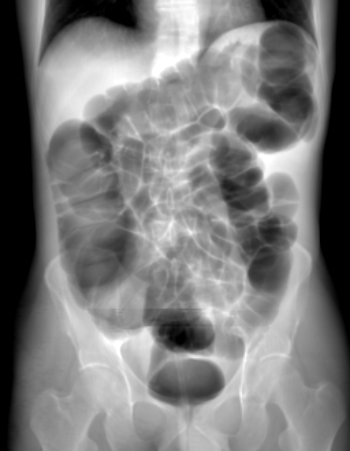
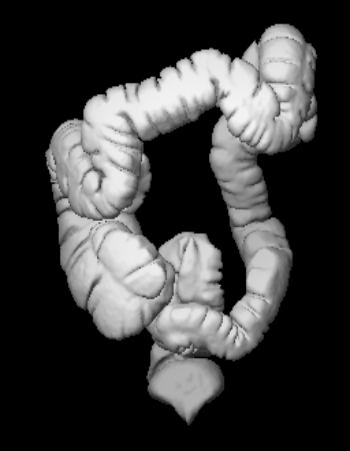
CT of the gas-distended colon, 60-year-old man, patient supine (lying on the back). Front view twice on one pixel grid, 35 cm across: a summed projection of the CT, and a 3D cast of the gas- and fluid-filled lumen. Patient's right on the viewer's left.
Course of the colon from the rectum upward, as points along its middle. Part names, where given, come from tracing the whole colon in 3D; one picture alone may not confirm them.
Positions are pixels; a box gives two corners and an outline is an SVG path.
Rectum: (x=189, y=415) -> (x=204, y=383) -> (x=188, y=370) -> (x=175, y=356).
Rectosigmoid region: (x=175, y=356) -> (x=193, y=335) -> (x=172, y=321).
Sigmoid colon: (x=172, y=321) -> (x=167, y=286) -> (x=181, y=252) -> (x=205, y=257) -> (x=204, y=293) -> (x=195, y=322) -> (x=175, y=336) -> (x=191, y=320) -> (x=222, y=340) -> (x=251, y=324) -> (x=266, y=289).
Junction of the sigmoid and descending colon: (x=266, y=289) -> (x=270, y=273) -> (x=262, y=244) -> (x=253, y=228).
Descending colon: (x=253, y=228) -> (x=244, y=191) -> (x=231, y=159) -> (x=248, y=130) -> (x=278, y=137) -> (x=297, y=112) -> (x=281, y=84) -> (x=274, y=66).
Splenic flexure: (x=274, y=66) -> (x=285, y=45) -> (x=286, y=74) -> (x=284, y=84).
Transverse colon: (x=284, y=84) -> (x=276, y=122) -> (x=251, y=124) -> (x=236, y=89) -> (x=203, y=80) -> (x=172, y=104) -> (x=133, y=111) -> (x=113, y=137) -> (x=125, y=174) -> (x=105, y=200) -> (x=91, y=182).
Right colic (hepatic) flexure: (x=91, y=182) -> (x=81, y=149) -> (x=79, y=169).
Ascending colon: (x=79, y=169) -> (x=86, y=206) -> (x=86, y=225).
Cecum-ascending junction: (x=86, y=225) -> (x=101, y=253).
Cecum: (x=101, y=253) -> (x=120, y=279) -> (x=126, y=286).
Length along the centre, lowest rectum to cecum: 165 cm. Lumen volume: 3,020 mL gas, 280 mL fluid. The lumen is widest in the cecum (5.9 cm). Above the iliac crests, the splenic flexure rises 19 cm and the hepatic flexure 9 cm.